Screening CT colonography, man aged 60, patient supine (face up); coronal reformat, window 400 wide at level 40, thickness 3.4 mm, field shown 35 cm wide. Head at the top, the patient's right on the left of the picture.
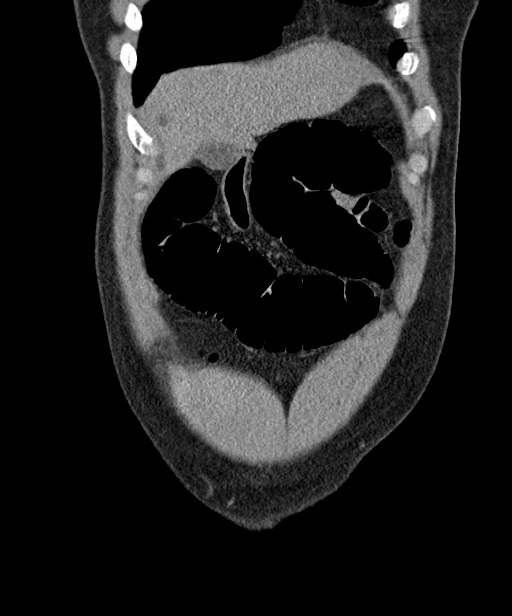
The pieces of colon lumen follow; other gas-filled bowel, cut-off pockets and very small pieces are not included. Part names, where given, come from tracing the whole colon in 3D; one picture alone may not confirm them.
Positions are pixels; a box gives two corners and an outline is an SVG path.
3 separate pieces of colon lumen.
1. Transverse colon near the right colic (hepatic) flexure, on the patient's right: outline M183 170L203 174L212 180L214 191L211 203L201 216L194 219L166 214V219L177 221L179 225L148 247L144 238V224L150 207L172 177Z; 3.2 cm wide; gas only.
2. Transverse colon, across the midline: outline M195 225L217 235L215 255L223 241L235 242L273 269L258 301L272 296L281 276L299 278L300 285L305 278L327 276L341 282L344 303L348 283H361L377 300L376 308L358 326L317 346L302 342L289 350L286 344L269 349L265 340L261 346L248 343L237 326L227 325L226 314L187 307L149 270L151 249L163 254L175 234Z; 4.2 cm wide; no fluid.
3. Transverse colon, on the patient's left: x1=252 y1=121 x2=390 y2=279; 4.2 cm wide; gas-filled, no fluid.